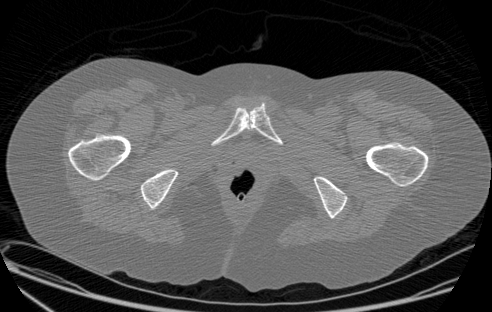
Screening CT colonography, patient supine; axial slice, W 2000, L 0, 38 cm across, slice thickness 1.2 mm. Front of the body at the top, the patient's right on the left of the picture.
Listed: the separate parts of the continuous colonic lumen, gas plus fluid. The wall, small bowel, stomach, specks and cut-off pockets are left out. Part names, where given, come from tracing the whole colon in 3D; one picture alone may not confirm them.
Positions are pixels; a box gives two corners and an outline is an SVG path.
Height: about 16 cm below the top of the iliac crests. The open lumen of the colon shows in one place.
| Part | Side | Place | Width | Content |
| --- | --- | --- | --- | --- |
| rectum | near the midline | outline M245 171H248L253 178L251 186L245 193L243 191H239L237 194H235L231 189L232 182L235 178L240 177Z | 1.2 cm | gas-filled, no fluid |